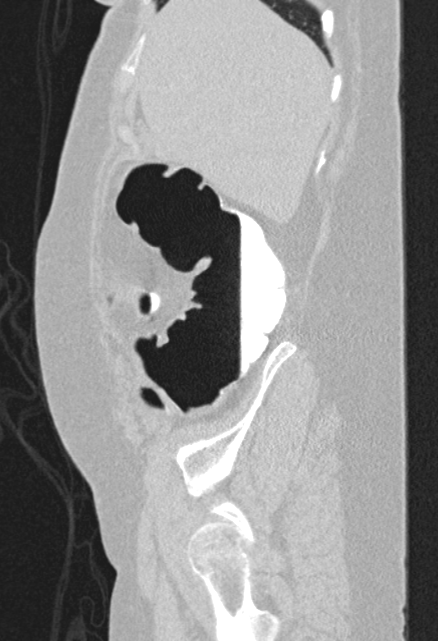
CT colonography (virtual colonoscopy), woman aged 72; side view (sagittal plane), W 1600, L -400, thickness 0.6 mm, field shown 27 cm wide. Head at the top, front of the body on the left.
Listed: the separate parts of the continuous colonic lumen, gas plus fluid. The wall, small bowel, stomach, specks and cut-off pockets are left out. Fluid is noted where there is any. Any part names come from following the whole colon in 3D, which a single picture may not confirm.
Boxes give (left top right bottom), outlines (x y x y ...) and points (x y), in pixels.
Patient supine: fluid settles along the back wall.
The plane lies 10 cm right of the midline. The open lumen of the colon shows in 3 places.
1. Colon: outline (153 164 166 166 163 178 193 171 201 178 198 190 209 187 222 211 252 219 284 276 284 305 265 334 262 352 212 401 185 411 147 373 136 347 153 336 155 347 162 347 176 321 203 307 193 300 193 283 213 258 204 255 191 269 177 269 159 246 142 237 135 220 127 223 118 213 126 179); 5.1 cm wide; fluid fills about 25%, contrast-tagged, about 940 HU, up to 31 mm deep, fluid at (236 212 285 376).
2. Colon: (141 293 159 311); 1.0 cm wide; 55% of it is fluid, tagged bright, near 680 HU, up to 8 mm deep, fluid at (148 293 159 310).
3. Colon: (142 389 162 406); 0.7 cm wide.